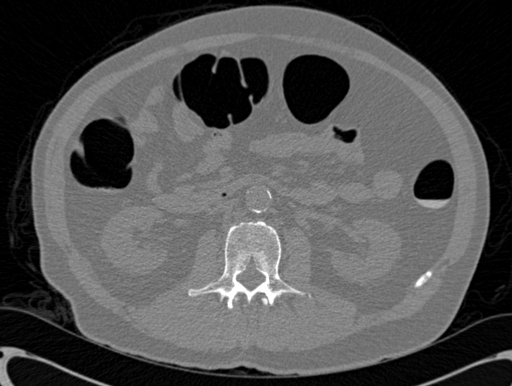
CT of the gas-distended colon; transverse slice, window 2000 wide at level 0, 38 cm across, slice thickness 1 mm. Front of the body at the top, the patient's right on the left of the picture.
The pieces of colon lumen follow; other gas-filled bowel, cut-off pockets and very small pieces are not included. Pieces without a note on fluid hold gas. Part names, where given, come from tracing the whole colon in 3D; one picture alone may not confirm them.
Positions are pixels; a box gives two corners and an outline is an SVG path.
Position: supine, as the fluid layers on the back side.
The slice lies about 8 cm above the iliac crests. 4 separate pieces of colon lumen.
Colonic loop, on the patient's right, at x1=71 y1=119 x2=132 y2=193: 3.5 cm wide, 5% of it is fluid, not tagged, about 20 HU, up to 6 mm deep, fluid at x1=97 y1=186 x2=122 y2=193. Colonic loop, near the midline, at x1=181 y1=54 x2=267 y2=127: 3.4 cm wide. Colonic loop, on the patient's left, at x1=283 y1=55 x2=348 y2=123: 4.4 cm wide. Colonic loop, on the patient's left, at x1=414 y1=160 x2=453 y2=208: 2.7 cm wide, 15% of it is fluid, tagged (320 HU), up to 8 mm deep, fluid at x1=417 y1=198 x2=448 y2=208.